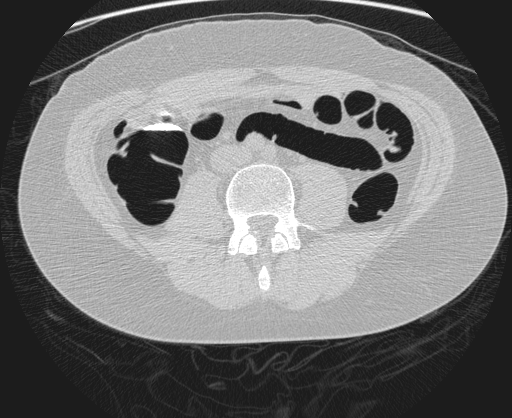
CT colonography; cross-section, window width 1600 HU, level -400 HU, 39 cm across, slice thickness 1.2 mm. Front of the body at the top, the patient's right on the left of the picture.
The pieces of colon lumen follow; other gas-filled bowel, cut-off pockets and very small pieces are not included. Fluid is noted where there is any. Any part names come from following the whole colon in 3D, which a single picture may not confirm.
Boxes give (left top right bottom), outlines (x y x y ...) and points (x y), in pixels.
Position: prone (face down), as the fluid layers on the anterior side.
Height: about 2 cm above the iliac crests. 2 separate pieces of colon lumen.
1. Loop of colon, on the patient's right: (108 123 187 224); 3.6 cm wide; about 5% fluid, tagged (2470 HU), up to 8 mm deep, fluid at (142 123 180 132).
2. Loop of colon, on the patient's left: outline (382 173 390 174 396 180 397 185 393 203 386 210 378 209 376 211 376 215 380 216 378 218 355 221 349 214 349 207 350 205 356 208 359 206 352 196 363 183); 2.4 cm wide.